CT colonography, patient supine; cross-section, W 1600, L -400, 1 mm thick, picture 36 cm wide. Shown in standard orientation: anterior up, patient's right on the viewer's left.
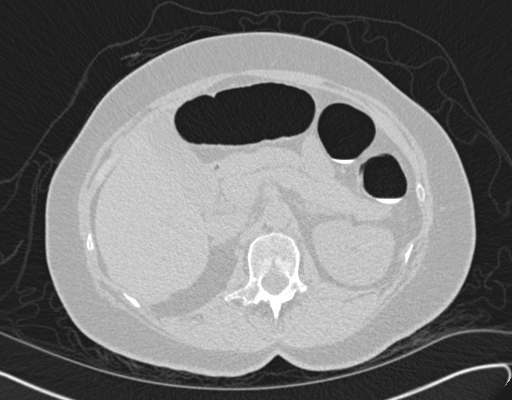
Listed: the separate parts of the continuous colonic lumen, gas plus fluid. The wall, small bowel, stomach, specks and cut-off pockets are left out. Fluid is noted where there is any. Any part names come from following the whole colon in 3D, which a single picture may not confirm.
In pixels: boxes by their left, top, right and bottom edges, outlines as x,y pairs in turn, points as (x, y).
Level: about 11 cm above the iliac crests. 3 separate pieces of colon lumen.
1. Colonic loop, near the midline: (l=175, t=83, r=314, b=144); 4.0 cm wide.
2. Colonic loop, on the patient's left: (l=318, t=104, r=374, b=163); 3.5 cm wide; under 5% fluid, tagged (700 HU), up to 4 mm deep, fluid at (l=334, t=158, r=353, b=163).
3. Colonic loop, on the patient's left: (l=364, t=155, r=406, b=203); 2.8 cm wide; 10% of it is fluid, tagged bright, near 580 HU, up to 6 mm deep, fluid at (l=376, t=196, r=401, b=203).